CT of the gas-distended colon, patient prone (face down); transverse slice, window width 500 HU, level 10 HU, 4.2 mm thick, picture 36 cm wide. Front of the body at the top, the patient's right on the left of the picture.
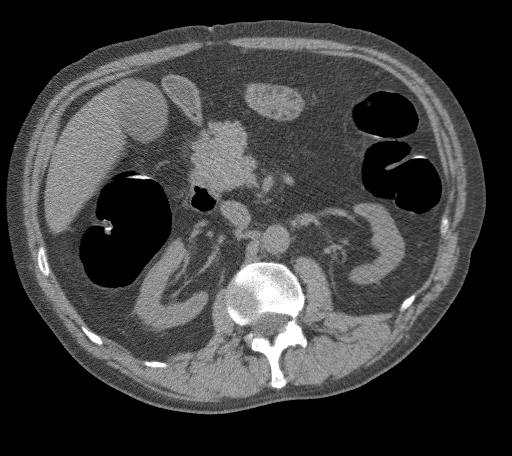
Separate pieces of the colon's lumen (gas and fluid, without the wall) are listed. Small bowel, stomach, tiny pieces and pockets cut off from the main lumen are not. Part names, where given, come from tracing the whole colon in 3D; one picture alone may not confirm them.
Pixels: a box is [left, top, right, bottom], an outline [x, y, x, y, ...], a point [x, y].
Height: about 10 cm above the iliac crests. The open lumen of the colon shows in 3 places.
Right colic (hepatic) flexure, on the patient's right, at [82, 179, 169, 285]: 3.9 cm wide, gas-filled, no fluid. Splenic flexure, on the patient's left, at [356, 93, 416, 135]: 2.8 cm wide, gas only. Splenic flexure, on the patient's left, at outline [389, 143, 405, 147, 406, 150, 398, 159, 382, 165, 379, 168, 382, 173, 394, 171, 412, 160, 420, 159, 433, 168, 439, 183, 439, 195, 424, 210, 400, 206, 397, 203, 400, 195, 397, 189, 390, 196, 385, 196, 374, 193, 367, 186, 366, 164, 370, 152, 379, 145]: 2.9 cm wide, filled with gas.
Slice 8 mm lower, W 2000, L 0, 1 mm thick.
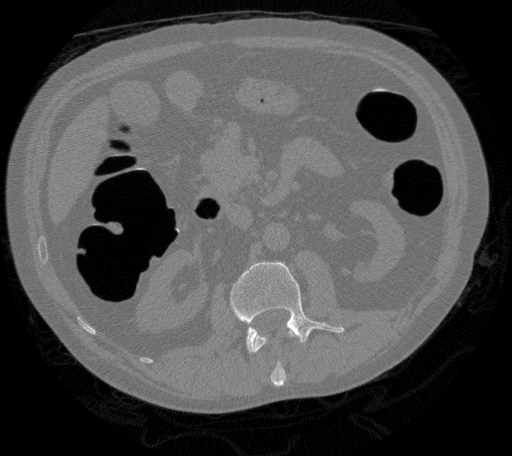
The open lumen of the colon shows in 4 places.
Right colic (hepatic) flexure, on the patient's right, at outline [132, 171, 148, 173, 158, 186, 166, 208, 174, 213, 176, 235, 160, 256, 150, 256, 147, 267, 138, 274, 131, 296, 117, 301, 104, 299, 92, 291, 78, 268, 77, 255, 83, 256, 87, 251, 78, 247, 79, 239, 84, 230, 93, 226, 114, 235, 124, 231, 117, 220, 96, 219, 92, 199, 101, 183]: 4.0 cm wide, no fluid. Transverse colon, on the patient's right, at outline [125, 156, 133, 158, 134, 162, 131, 165, 116, 171, 101, 174, 96, 173, 98, 168, 106, 159]: 1.0 cm wide, no fluid. Splenic flexure, on the patient's left, at [357, 87, 416, 141]: 3.3 cm wide, a little fluid, contrast-tagged, about 230 HU, up to 4 mm deep, fluid at [372, 87, 388, 92]. Descending colon near the splenic flexure, on the patient's left, at [392, 160, 442, 215]: 3.3 cm wide, filled with gas.
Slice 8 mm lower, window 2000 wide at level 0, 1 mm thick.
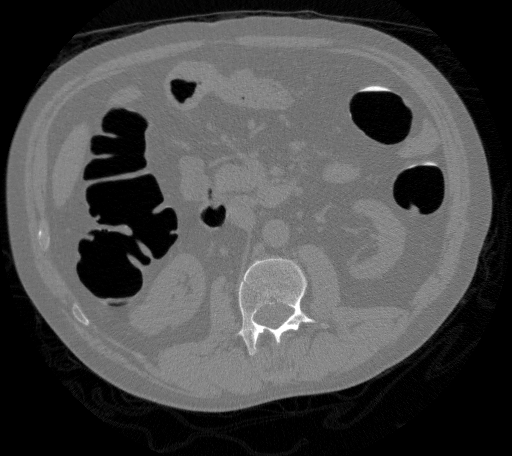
4 separate pieces of colon lumen.
Transverse colon running into the right colic (hepatic) flexure, on the patient's right, at outline [145, 175, 154, 178, 162, 197, 151, 213, 170, 208, 176, 228, 168, 233, 176, 237, 157, 258, 136, 238, 138, 249, 149, 262, 144, 264, 129, 252, 125, 255, 140, 272, 139, 289, 126, 296, 98, 296, 80, 279, 79, 243, 92, 241, 92, 231, 131, 236, 133, 230, 126, 223, 98, 222, 101, 216, 90, 213, 87, 190, 97, 183]: 3.5 cm wide, no fluid. Transverse colon, on the patient's right, at [84, 109, 146, 179]: 2.2 cm wide, filled with gas. Transverse colon near the splenic flexure, on the patient's left, at [350, 86, 411, 143]: 3.4 cm wide, 5% of it is fluid, tagged (760 HU), up to 5 mm deep, fluid at [360, 86, 390, 92]. Descending colon near the splenic flexure, on the patient's left, at [394, 162, 443, 213]: 2.9 cm wide, a little fluid, tagged bright, near 440 HU, up to 4 mm deep, fluid at [421, 162, 436, 167].